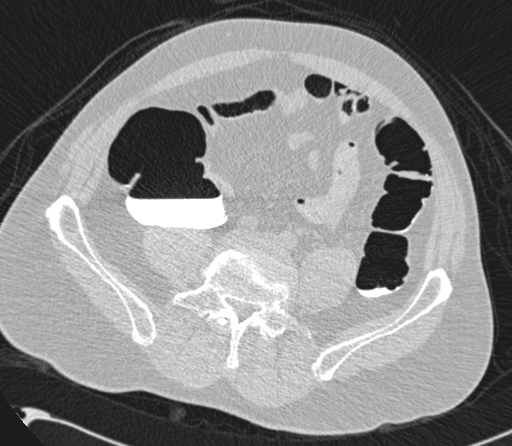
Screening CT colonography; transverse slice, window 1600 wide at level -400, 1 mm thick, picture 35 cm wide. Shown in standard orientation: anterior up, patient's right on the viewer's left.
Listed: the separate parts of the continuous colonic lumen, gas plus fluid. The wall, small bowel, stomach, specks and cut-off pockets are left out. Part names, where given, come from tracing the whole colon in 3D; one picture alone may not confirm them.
Pixels: a box is [left, top, right, bottom], an outline [x, y, x, y, ...], a point [x, y].
Position: supine, as the fluid layers on the back side.
Level: about 2 cm below the iliac crests. Colon lumen: 4 pieces.
1. Cecum near the ascending colon, on the patient's right: [108, 108, 221, 228]; 4.8 cm wide; fluid fills about 25%, tagged (970 HU), up to 23 mm deep, fluid at [128, 195, 221, 228].
2. Sigmoid-descending junction, on the patient's left: [356, 232, 407, 288]; 2.8 cm wide; gas-filled; some tagged residue lies along the wall.
3. Sigmoid-descending junction, on the patient's left: outline [390, 174, 399, 178, 431, 183, 429, 194, 420, 198, 420, 207, 409, 223, 401, 229, 387, 229, 372, 224, 372, 215, 380, 199, 388, 193, 384, 185]; 2.5 cm wide; gas, with bright residue at its wall.
4. Sigmoid colon, on the patient's left: outline [395, 118, 404, 121, 422, 141, 421, 150, 427, 153, 430, 174, 412, 169, 395, 170, 392, 168, 399, 163, 395, 159, 386, 164, 386, 158, 376, 144, 376, 135]; 2.6 cm wide; gas only.